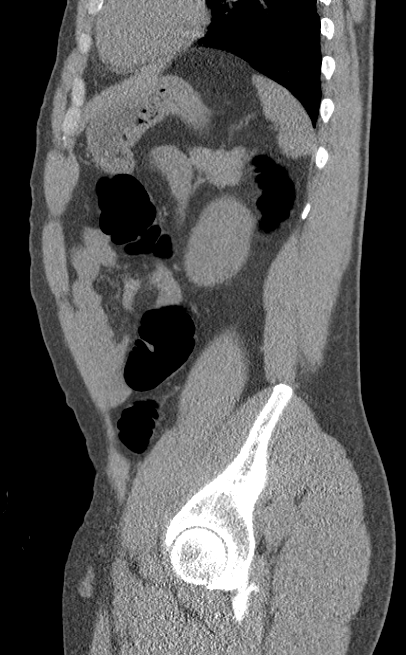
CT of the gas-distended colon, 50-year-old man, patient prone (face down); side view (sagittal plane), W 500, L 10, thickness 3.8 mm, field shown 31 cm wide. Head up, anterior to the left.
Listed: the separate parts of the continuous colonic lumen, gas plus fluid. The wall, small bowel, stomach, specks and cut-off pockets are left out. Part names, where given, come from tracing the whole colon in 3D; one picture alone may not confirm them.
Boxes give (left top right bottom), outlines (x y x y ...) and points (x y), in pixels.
The plane lies 7 cm left of the midline. Colon lumen: 6 pieces.
1. Transverse colon: (101 176 154 242); 3.2 cm wide; filled with gas.
2. Sigmoid-descending junction: outline (144 403 152 408 155 415 149 412 146 413 152 421 152 424 147 425 150 434 146 438 144 446 141 449 136 450 130 447 124 440 122 437 123 431 118 425 126 411); 2.1 cm wide; gas-filled, no fluid.
3. Sigmoid colon: outline (164 309 189 317 193 328 188 335 192 341 191 349 179 365 153 386 135 388 128 383 125 375 131 354 139 347 137 341 149 352 154 354 157 351 155 345 140 333 149 325 143 321 144 316 150 311); 3.0 cm wide; filled with gas.
4. Transverse colon: (143 228 158 247); 0.6 cm wide; gas only.
5. Transverse colon: (156 237 168 253); 0.8 cm wide; gas only.
6. Descending colon: outline (274 169 274 171 277 172 289 185 291 194 283 214 279 217 277 216 273 219 268 219 269 217 262 209 260 201 269 193 269 188 264 185 261 178 264 174 267 172 269 174); 1.8 cm wide; gas only.